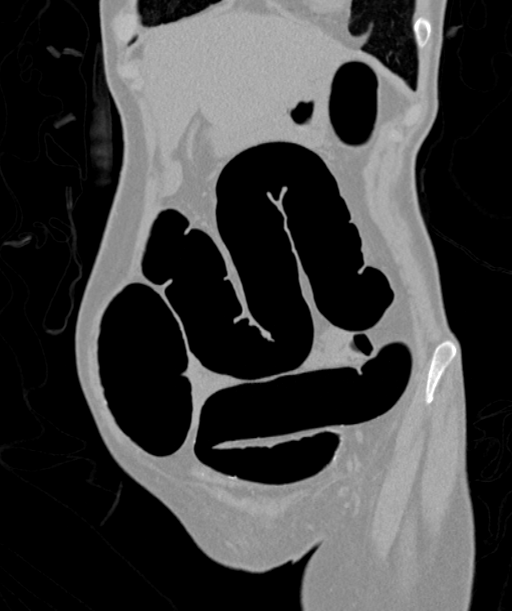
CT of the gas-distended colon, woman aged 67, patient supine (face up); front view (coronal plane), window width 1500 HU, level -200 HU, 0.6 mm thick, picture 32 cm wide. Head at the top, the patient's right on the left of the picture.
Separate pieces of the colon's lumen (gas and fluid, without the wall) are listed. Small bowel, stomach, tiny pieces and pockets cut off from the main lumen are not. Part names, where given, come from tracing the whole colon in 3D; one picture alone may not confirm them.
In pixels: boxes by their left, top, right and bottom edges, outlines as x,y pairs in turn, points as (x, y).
The open lumen of the colon shows in 4 places.
1. Cecum, on the patient's right: (l=98, t=284, r=191, b=455); 5.3 cm wide; no fluid.
2. Transverse colon, across the midline: outline (278,142,297,144,323,162,360,238,363,263,357,274,377,269,393,294,368,328,333,324,316,304,288,227,283,205,288,187,280,188,277,199,266,191,283,218,312,339,296,368,239,378,207,368,190,350,183,322,165,293,173,278,153,283,142,263,159,214,177,211,188,222,182,234,205,233,223,260,222,279,230,282,241,308,232,323,247,318,274,342,249,310,220,234,216,187,239,153); 3.8 cm wide; gas-filled, no fluid.
3. Sigmoid colon, across the midline: outline (394,343,407,349,410,369,403,391,383,413,356,423,224,440,210,447,271,449,279,443,319,433,335,434,338,442,330,459,312,475,280,484,254,481,218,471,197,457,194,449,201,411,212,394,240,384,266,383,281,376,318,370,351,367,362,375,366,362); 3.5 cm wide; gas only.
4. Splenic flexure running into the transverse colon, on the patient's left: (l=330, t=62, r=376, b=143); 2.8 cm wide; filled with gas.